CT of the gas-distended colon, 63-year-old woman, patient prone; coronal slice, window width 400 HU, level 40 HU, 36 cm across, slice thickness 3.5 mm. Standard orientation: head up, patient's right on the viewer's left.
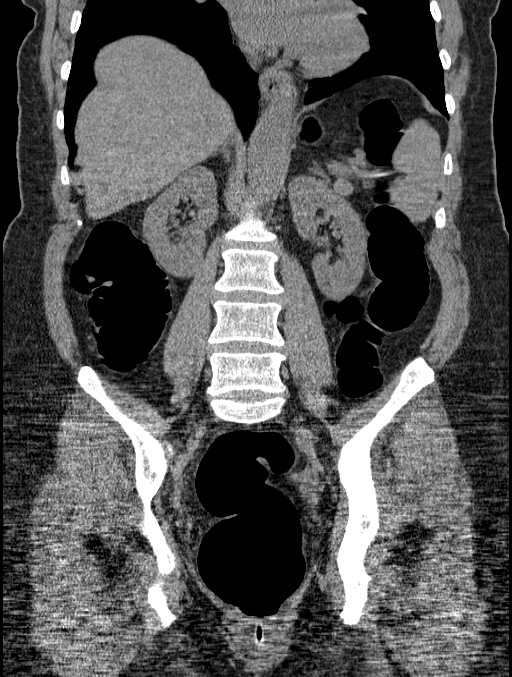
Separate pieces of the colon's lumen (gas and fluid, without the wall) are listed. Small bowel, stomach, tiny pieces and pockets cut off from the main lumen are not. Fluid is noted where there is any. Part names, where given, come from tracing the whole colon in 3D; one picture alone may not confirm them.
In pixels: boxes by their left, top, right and bottom edges, outlines as x,y pairs in turn, points as (x, y).
The open lumen of the colon shows in 7 places.
1. Right colic (hepatic) flexure, on the patient's right: (l=72, t=264, r=88, b=289); 0.8 cm wide.
2. Right colic (hepatic) flexure running into the ascending colon, on the patient's right: (l=82, t=222, r=168, b=362); 4.3 cm wide.
3. Rectum near the sigmoid colon, across the midline: (l=196, t=433, r=304, b=615); 6.5 cm wide.
4. Sigmoid colon, on the patient's left: (l=338, t=301, r=356, b=319); 1.0 cm wide.
5. Descending colon near the sigmoid colon, on the patient's left: (l=338, t=327, r=379, b=396); 2.4 cm wide.
6. Descending colon running into the splenic flexure, on the patient's left: (l=361, t=101, r=400, b=161); 2.2 cm wide.
7. Descending colon, on the patient's left: (l=368, t=206, r=427, b=329); 3.6 cm wide.